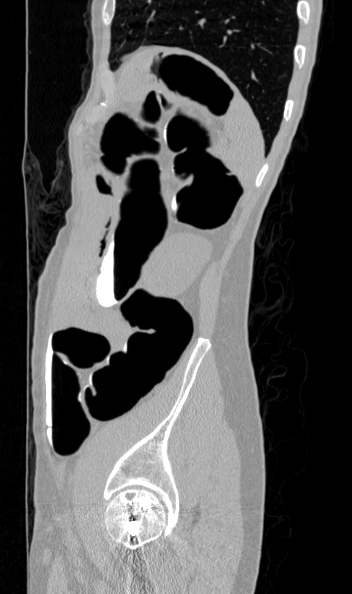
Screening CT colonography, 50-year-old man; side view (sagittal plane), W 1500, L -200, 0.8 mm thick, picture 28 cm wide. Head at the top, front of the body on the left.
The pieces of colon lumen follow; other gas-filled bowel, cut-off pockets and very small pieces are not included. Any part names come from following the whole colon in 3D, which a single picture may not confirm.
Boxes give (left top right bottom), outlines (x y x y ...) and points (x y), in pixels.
Position: prone (face down), as the fluid layers on the anterior side.
The plane lies 9 cm left of the midline. The open lumen of the colon shows in 6 places.
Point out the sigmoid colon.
Outline (70 328 104 337 109 350 89 367 78 367 66 353 53 351 77 378 76 399 89 424 77 449 60 454 51 447 47 435 45 363 50 334), 3.1 cm wide, fluid fills about 15%, tagged bright, near 1140 HU, up to 8 mm deep, fluid at (45 335 54 448).
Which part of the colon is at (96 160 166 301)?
Descending colon, 3.6 cm wide, 15% of it is fluid, tagged bright, near 1190 HU, up to 16 mm deep, fluid at (96 240 116 301).
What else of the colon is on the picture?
Descending colon near the sigmoid colon, outline (137 290 180 304 190 316 191 336 160 381 122 414 101 420 92 416 86 401 87 388 92 396 97 394 94 373 110 365 112 354 126 353 133 334 156 332 154 328 132 326 121 310 121 305), 3.6 cm wide, gas-filled; some tagged residue lies along the wall.
Transverse colon, outline (116 114 131 120 141 131 153 130 155 134 151 137 158 143 156 152 142 151 127 156 120 173 109 169 101 158 105 155 101 149 105 126), 2.9 cm wide, no fluid.
Left colic (splenic) flexure, (144 91 159 122), 1.2 cm wide, no fluid.
Left colic (splenic) flexure running into the transverse colon, outline (179 115 194 121 206 132 208 145 204 151 219 160 228 170 224 173 234 176 242 189 229 217 214 227 198 227 177 217 180 205 177 194 194 179 192 172 185 176 185 172 176 173 174 168 175 158 187 147 172 150 163 135 172 119), 3.9 cm wide, gas-filled; some tagged residue lies along the wall.